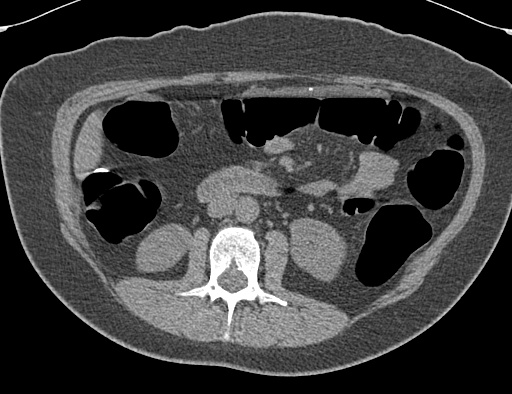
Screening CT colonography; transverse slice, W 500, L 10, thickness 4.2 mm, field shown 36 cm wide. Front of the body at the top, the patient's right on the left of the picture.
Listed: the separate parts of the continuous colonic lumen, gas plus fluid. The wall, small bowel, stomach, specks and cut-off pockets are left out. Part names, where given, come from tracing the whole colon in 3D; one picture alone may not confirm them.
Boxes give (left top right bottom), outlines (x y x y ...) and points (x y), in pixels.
The fluid lies against the front wall of the bowel, so the patient is prone.
Height: about 8 cm above the top of the iliac crests. The open lumen of the colon shows in 7 places.
Cecum near the ascending colon, on the patient's right, at outline (100 173 114 175 119 180 102 189 87 201 85 191 86 180 92 175): 1.3 cm wide, filled with gas. Upper cecum or lowest ascending colon, on the patient's right, at outline (127 185 135 188 145 208 151 211 152 216 139 230 130 233 121 231 117 240 111 241 89 219 87 212 96 215 107 204 109 194): 2.8 cm wide, gas only. Transverse colon, on the patient's right, at (104 102 176 156): 3.6 cm wide, no fluid. Right colic (hepatic) flexure running into the ascending colon, on the patient's right, at (142 183 159 204): 0.7 cm wide, filled with gas. Transverse colon, on the patient's left, at outline (334 81 394 92 404 105 396 127 406 111 416 114 414 126 388 146 376 143 377 133 364 142 356 132 345 133 321 125 326 99 321 97 316 99 313 118 282 134 275 132 257 145 248 140 246 128 243 134 236 132 236 137 224 117 224 102 257 86 314 88): 3.5 cm wide, about 25% fluid, not tagged, about 0 HU, fluid at outline (334 81 353 86 381 87 382 91 392 91 403 101 403 111 396 101 392 101 386 107 383 100 373 98 252 98 245 100 246 112 242 114 240 102 228 100 232 95 244 95 257 86 314 88 332 84). Descending colon, on the patient's left, at outline (391 206 413 207 428 225 430 235 410 251 388 277 371 284 360 277 358 266 367 244 371 222 383 207): 3.5 cm wide, gas only. Transverse colon, on the patient's left, at (409 151 462 206): 2.9 cm wide, no fluid.